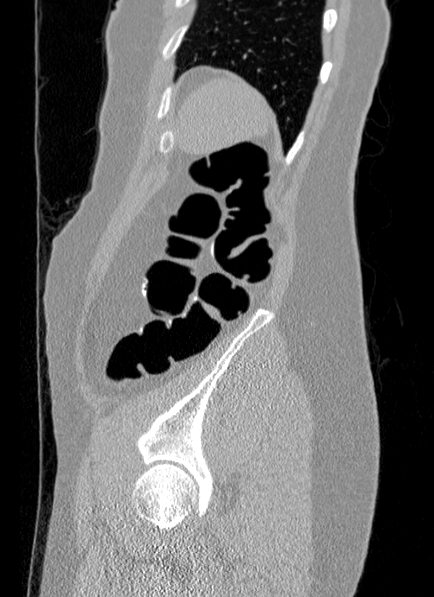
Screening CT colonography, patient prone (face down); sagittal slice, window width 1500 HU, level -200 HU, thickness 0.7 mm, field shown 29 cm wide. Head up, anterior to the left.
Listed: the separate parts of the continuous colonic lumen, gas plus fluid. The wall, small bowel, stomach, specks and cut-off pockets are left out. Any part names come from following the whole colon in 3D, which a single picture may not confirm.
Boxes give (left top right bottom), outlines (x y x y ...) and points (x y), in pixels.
The plane lies 10 cm left of the midline. Colon lumen: 6 pieces.
| Part | Place | Width | Content |
| --- | --- | --- | --- |
| sigmoid-descending junction | outline (196 303 219 324 217 333 203 349 179 360 168 355 168 367 158 373 149 373 141 362 137 362 135 367 140 375 135 378 115 379 107 374 109 360 122 338 132 334 141 336 145 326 154 320 160 320 169 330 173 320 186 318) | 2.5 cm | filled with gas |
| transverse colon | (147 261 194 314) | 2.8 cm | filled with gas |
| transverse colon | (167 236 199 258) | 1.3 cm | filled with gas |
| transverse colon | (169 193 220 238) | 2.7 cm | no fluid |
| descending colon running into the splenic flexure | outline (243 142 258 146 266 154 267 170 262 176 268 181 261 194 269 221 263 224 263 232 251 234 233 246 226 258 233 259 251 243 265 239 271 250 267 259 269 270 256 281 250 281 248 273 234 276 215 257 217 237 227 229 226 220 236 217 229 212 240 210 238 206 228 207 226 198 241 187 243 180 238 177 219 191 197 182 190 172 195 161 204 158 208 169 211 154) | 2.4 cm | filled with gas |
| descending colon | outline (213 273 221 274 227 278 231 282 230 287 233 290 237 286 242 288 248 299 245 311 238 310 236 317 227 319 222 316 217 306 206 302 200 297 199 288 201 282) | 2.0 cm | no fluid |